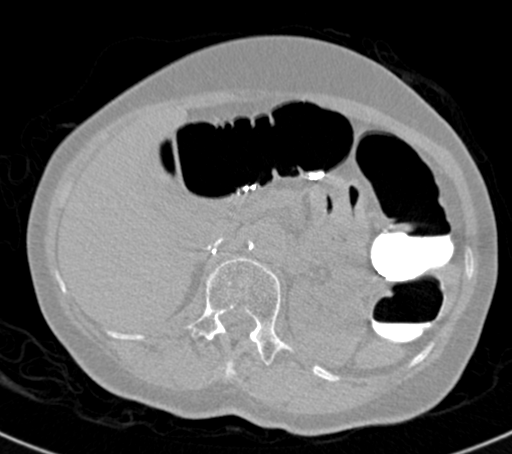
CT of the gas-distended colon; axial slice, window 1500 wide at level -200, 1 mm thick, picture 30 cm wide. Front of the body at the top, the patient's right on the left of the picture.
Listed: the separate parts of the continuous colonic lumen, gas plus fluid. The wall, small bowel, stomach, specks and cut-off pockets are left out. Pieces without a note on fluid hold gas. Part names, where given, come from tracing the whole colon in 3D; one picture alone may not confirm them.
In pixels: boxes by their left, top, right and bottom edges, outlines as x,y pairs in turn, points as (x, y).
Patient supine (face up): fluid settles along the posterior wall.
The slice lies about 12 cm above the top of the iliac crests. 4 separate pieces of colon lumen.
1. Hepatic flexure, on the patient's right: (l=161, t=142, r=173, b=172); 0.7 cm wide.
2. Transverse colon near the hepatic flexure, across the midline: (l=177, t=102, r=352, b=196); 3.9 cm wide; gas, with bright residue at its wall.
3. Transverse colon, on the patient's left: outline (367,135,396,137,429,169,437,188,437,203,449,226,448,259,441,266,408,278,408,236,425,223,397,221,384,212,372,182,356,158,360,141); 3.4 cm wide; fluid fills about 20%, tagged (1040 HU), up to 27 mm deep, fluid at (l=408, t=233, r=449, b=278).
4. Descending colon, on the patient's left: (l=373, t=280, r=441, b=341); 2.7 cm wide; 30% of it is fluid, tagged (1080 HU), up to 13 mm deep, fluid at (l=373, t=319, r=431, b=341).